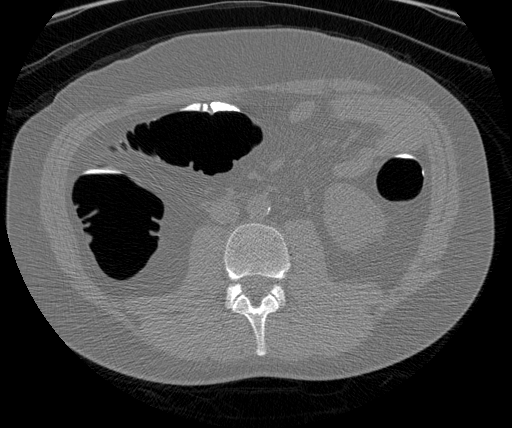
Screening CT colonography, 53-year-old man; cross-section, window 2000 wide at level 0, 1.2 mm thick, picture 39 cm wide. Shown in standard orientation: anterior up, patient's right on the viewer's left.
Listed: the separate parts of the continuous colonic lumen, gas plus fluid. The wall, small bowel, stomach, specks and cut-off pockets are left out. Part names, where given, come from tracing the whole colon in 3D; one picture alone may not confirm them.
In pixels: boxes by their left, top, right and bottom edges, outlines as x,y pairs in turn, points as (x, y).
Position: prone (lying on the front), as the fluid layers on the anterior side.
Level: about 6 cm above the top of the iliac crests. 3 separate pieces of colon lumen.
Colon, on the patient's right, at (l=72, t=174, r=163, b=279): 4.5 cm wide, gas-filled; some tagged residue lies along the wall. Colon, on the patient's right, at outline (211,102,225,102,238,108,261,132,260,141,247,153,233,158,226,171,204,173,200,168,194,169,192,160,184,166,172,164,154,151,148,154,138,145,137,149,131,146,127,134,134,135,137,125,145,124,149,129,151,122,179,109): 4.9 cm wide, fluid fills about 10%, tagged (1330 HU), up to 11 mm deep, fluid at (l=179, t=102, r=239, b=115). Colon, on the patient's left, at (l=377, t=154, r=422, b=200): 3.2 cm wide, about 5% fluid, contrast-tagged, about 1040 HU, up to 4 mm deep, fluid at (l=395, t=154, r=413, b=158).